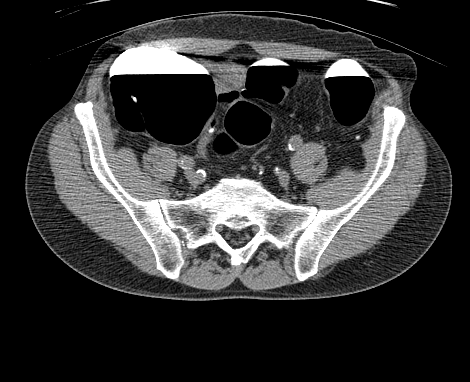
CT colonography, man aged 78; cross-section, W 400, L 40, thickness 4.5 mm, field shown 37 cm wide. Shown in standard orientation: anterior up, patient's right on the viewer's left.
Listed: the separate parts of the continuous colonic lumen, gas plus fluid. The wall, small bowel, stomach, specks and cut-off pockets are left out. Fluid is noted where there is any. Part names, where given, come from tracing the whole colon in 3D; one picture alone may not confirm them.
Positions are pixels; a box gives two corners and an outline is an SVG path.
The fluid lies against the front wall of the bowel, so the patient is prone (lying on the front).
Height: about 6 cm below the iliac crests. The open lumen of the colon shows in 5 places.
Colonic loop, on the patient's right, at x1=111 y1=47 x2=214 y2=143: 5.8 cm wide, fluid fills about 30%, tagged bright, near 960 HU, up to 24 mm deep, fluid at x1=111 y1=47 x2=208 y2=77. Colonic loop, near the midline, at x1=218 y1=136 x2=233 y2=149: 0.9 cm wide. Colonic loop, near the midline, at x1=225 y1=102 x2=269 y2=143: 2.8 cm wide. Colonic loop, on the patient's left, at x1=247 y1=58 x2=294 y2=101: 2.3 cm wide, about 15% fluid, tagged (530 HU), up to 7 mm deep, fluid at x1=251 y1=58 x2=287 y2=66. Colonic loop, on the patient's left, at x1=326 y1=59 x2=372 y2=124: 3.2 cm wide, fluid fills about 25%, contrast-tagged, about 690 HU, up to 16 mm deep, fluid at x1=326 y1=59 x2=367 y2=79.